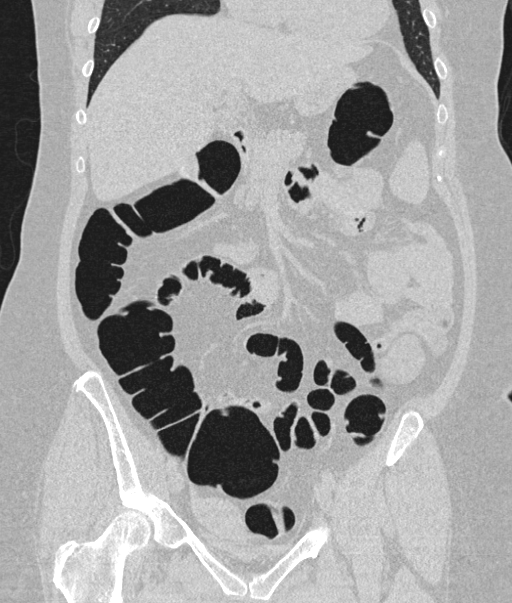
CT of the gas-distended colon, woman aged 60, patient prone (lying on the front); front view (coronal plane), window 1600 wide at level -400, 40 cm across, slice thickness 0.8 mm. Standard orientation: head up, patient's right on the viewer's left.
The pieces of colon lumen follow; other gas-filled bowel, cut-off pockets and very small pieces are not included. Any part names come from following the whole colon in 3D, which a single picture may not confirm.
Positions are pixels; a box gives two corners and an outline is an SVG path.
Colon lumen: 11 pieces.
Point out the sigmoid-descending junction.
On the patient's left, x1=381 y1=337 x2=421 y2=378, 2.4 cm wide, fluid-filled, almost no gas, untagged (50 HU).
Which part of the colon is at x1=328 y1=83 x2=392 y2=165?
Descending colon running into the left colic (splenic) flexure, 3.4 cm wide, filled with gas.
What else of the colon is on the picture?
Transverse colon, on the patient's right, outline M98 209L106 210L131 241L128 245L116 243L126 251L122 263H110L122 269V275L115 279L120 284L115 293L107 295L111 299L108 305L96 318H91L83 310L76 292V269L81 261L79 246L84 229Z, 3.1 cm wide, no fluid.
Ascending colon, on the patient's right, outline M136 302L148 303L146 309L161 310L170 317L171 329L159 331L158 336H171L173 348L158 358H172L170 372L179 367L187 369L192 391L200 400L198 409L158 428L152 421L168 408L146 418L132 402L146 389L129 393L119 382L152 362L118 374L100 348L101 322L112 315L124 317L129 313L124 308Z, 4.0 cm wide, no fluid.
Transverse colon, on the patient's right, outline M180 180L196 183L214 200L185 222L161 231L152 229L150 233L141 235L132 230L114 209L120 204L128 205L142 220L135 207L136 203L158 188Z, 3.2 cm wide, gas-filled, no fluid.
Upper cecum or lowest ascending colon, on the patient's right, outline M196 414H198L197 420L184 454L178 455L169 452L158 434L159 431L182 422Z, 2.0 cm wide, filled with gas.
Cecum, near the midline, x1=188 y1=406 x2=278 y2=498, 5.6 cm wide, gas only.
Transverse colon near the hepatic flexure, near the midline, x1=196 y1=141 x2=239 y2=192, 3.1 cm wide, no fluid.
Sigmoid colon, near the midline, x1=246 y1=505 x2=277 y2=538, 2.0 cm wide, no fluid.
Sigmoid colon, near the midline, x1=283 y1=508 x2=294 y2=529, 0.8 cm wide, filled with gas.
Sigmoid colon, on the patient's left, x1=345 y1=395 x2=384 y2=443, 2.4 cm wide, filled with gas.